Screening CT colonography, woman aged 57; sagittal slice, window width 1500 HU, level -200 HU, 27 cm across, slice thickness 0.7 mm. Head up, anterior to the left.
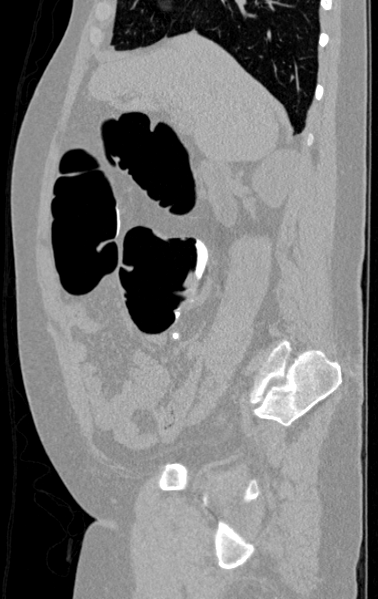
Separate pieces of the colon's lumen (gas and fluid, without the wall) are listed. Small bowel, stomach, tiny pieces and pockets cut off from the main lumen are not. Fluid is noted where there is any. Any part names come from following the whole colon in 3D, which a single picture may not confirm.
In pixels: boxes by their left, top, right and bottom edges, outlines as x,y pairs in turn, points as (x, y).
Patient supine (face up): fluid settles along the back wall.
The plane lies 4 cm right of the midline. 3 separate pieces of colon lumen.
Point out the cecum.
Outline (139,226,150,229,164,241,197,239,207,251,202,274,197,275,196,269,190,268,181,285,184,289,172,292,183,299,172,310,173,321,159,332,143,331,134,322,119,275,120,268,128,272,134,268,123,263,124,239,129,230), 3.9 cm wide, about 5% fluid, tagged bright, near 840 HU, up to 10 mm deep, fluid at (l=194, t=240, r=207, b=275).
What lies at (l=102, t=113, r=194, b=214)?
Hepatic flexure running into the ascending colon, 4.2 cm wide.
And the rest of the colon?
Transverse colon, (l=52, t=149, r=119, b=294), 4.5 cm wide.